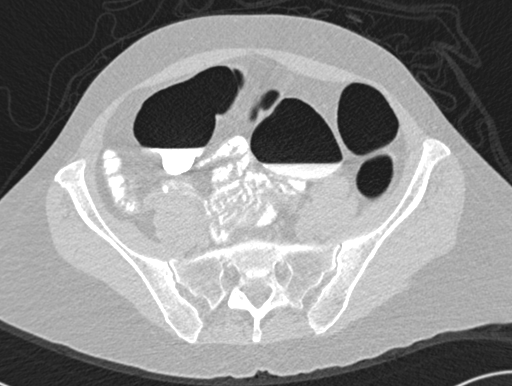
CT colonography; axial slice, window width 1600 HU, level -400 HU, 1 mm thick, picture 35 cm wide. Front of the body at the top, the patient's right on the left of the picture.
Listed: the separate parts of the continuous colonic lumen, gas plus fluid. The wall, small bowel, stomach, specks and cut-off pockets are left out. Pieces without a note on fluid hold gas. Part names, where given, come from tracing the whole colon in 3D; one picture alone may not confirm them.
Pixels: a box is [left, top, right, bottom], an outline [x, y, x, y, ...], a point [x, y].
The fluid lies against the back wall of the bowel, so the patient is supine (lying on the back).
The slice lies about 6 cm below the iliac crests. Colon lumen: 5 pieces.
1. Transverse colon, on the patient's right: outline [218, 66, 233, 74, 238, 71, 241, 84, 228, 107, 214, 114, 206, 148, 189, 168, 169, 173, 162, 157, 145, 150, 135, 136, 137, 115, 154, 94]; 4.8 cm wide; fluid fills about 15%, tagged bright, near 1380 HU, up to 20 mm deep, fluid at [144, 145, 206, 173].
2. Transverse colon, on the patient's left: [251, 99, 341, 191]; 4.9 cm wide; 25% of it is fluid, tagged (390 HU), fluid at [259, 160, 341, 191].
3. Transverse colon, near the midline: [261, 91, 277, 108]; 0.6 cm wide.
4. Sigmoid colon, on the patient's left: [338, 83, 397, 154]; 3.8 cm wide.
5. Junction of the sigmoid and descending colon, on the patient's left: [357, 156, 391, 196]; 2.1 cm wide.
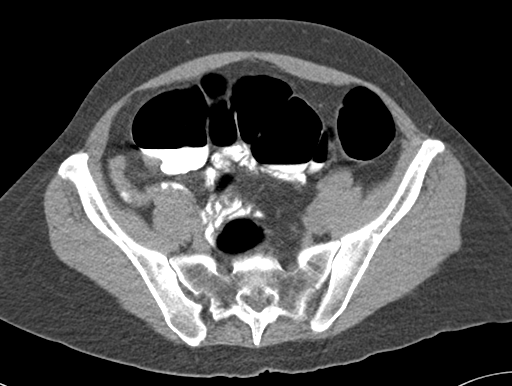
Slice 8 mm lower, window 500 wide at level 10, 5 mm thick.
Colon lumen: 7 pieces.
1. Transverse colon, on the patient's right: outline [163, 94, 170, 95, 176, 104, 181, 147, 191, 147, 193, 135, 204, 132, 207, 155, 198, 167, 183, 172, 165, 172, 159, 158, 146, 155, 138, 148, 133, 131, 135, 118, 146, 104]; 3.1 cm wide; 35% of it is fluid, tagged (890 HU), up to 20 mm deep, fluid at [138, 144, 207, 172].
2. Transverse colon, on the patient's right: outline [189, 92, 194, 96, 197, 92, 201, 96, 201, 118, 195, 116, 188, 106, 183, 106, 175, 96, 175, 94, 181, 94, 185, 96, 186, 93]; 0.9 cm wide.
3. Transverse colon, on the patient's right: [205, 79, 220, 90]; 0.8 cm wide.
4. Transverse colon, near the midline: [212, 109, 234, 142]; 1.6 cm wide.
5. Sigmoid colon, near the midline: [221, 222, 257, 248]; 1.7 cm wide.
6. Transverse colon, near the midline: [235, 77, 324, 181]; 3.7 cm wide; 15% of it is fluid, tagged (300 HU), up to 16 mm deep, fluid at [256, 159, 324, 181].
7. Sigmoid colon, on the patient's left: [339, 89, 392, 158]; 3.6 cm wide.
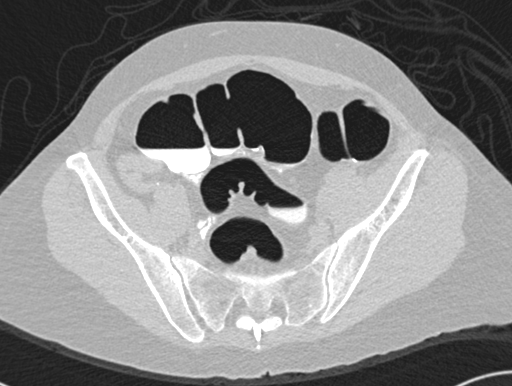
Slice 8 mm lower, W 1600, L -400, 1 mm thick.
Colon lumen: 6 pieces.
1. Transverse colon, on the patient's right: [136, 94, 206, 181]; 3.9 cm wide; about 35% fluid, tagged (1060 HU), up to 25 mm deep, fluid at [139, 145, 206, 181].
2. Transverse colon, across the midline: [197, 70, 311, 169]; 4.3 cm wide; fluid fills about 5%, contrast-tagged, about 540 HU, up to 9 mm deep, fluid at [209, 145, 235, 158] and [270, 161, 294, 169].
3. Sigmoid colon, across the midline: outline [235, 159, 252, 161, 274, 186, 297, 198, 301, 202, 300, 206, 305, 208, 303, 218, 292, 222, 275, 217, 268, 210, 271, 207, 268, 201, 259, 204, 255, 200, 255, 189, 249, 194, 244, 193, 243, 180, 237, 183, 237, 191, 228, 189, 227, 205, 223, 209, 214, 211, 208, 208, 201, 192, 203, 179, 212, 169]; 1.9 cm wide; fluid fills about 15%, contrast-tagged, about 370 HU, up to 12 mm deep, fluid at [268, 205, 305, 222].
4. Sigmoid colon, near the midline: [210, 218, 281, 261]; 2.4 cm wide.
5. Sigmoid colon, on the patient's left: [318, 112, 347, 160]; 1.6 cm wide.
6. Sigmoid colon, on the patient's left: [343, 100, 388, 159]; 2.8 cm wide.